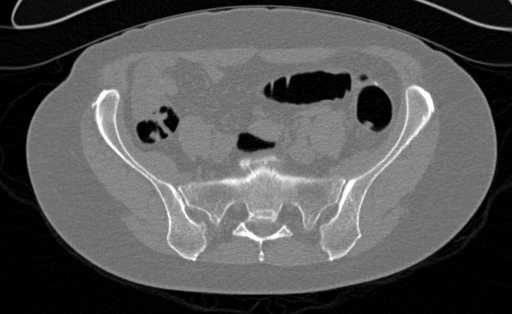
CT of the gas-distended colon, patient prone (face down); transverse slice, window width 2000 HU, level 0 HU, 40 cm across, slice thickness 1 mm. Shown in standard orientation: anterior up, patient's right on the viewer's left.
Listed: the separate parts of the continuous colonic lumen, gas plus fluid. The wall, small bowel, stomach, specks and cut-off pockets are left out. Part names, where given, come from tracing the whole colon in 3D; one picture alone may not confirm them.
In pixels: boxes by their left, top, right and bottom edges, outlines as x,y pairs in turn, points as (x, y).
Level: about 4 cm below the top of the iliac crests. 2 separate pieces of colon lumen.
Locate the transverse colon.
On the patient's left, (l=265, t=72, r=350, b=103), 2.3 cm wide, filled with gas.
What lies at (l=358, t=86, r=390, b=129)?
Sigmoid-descending junction, 2.5 cm wide, filled with gas.
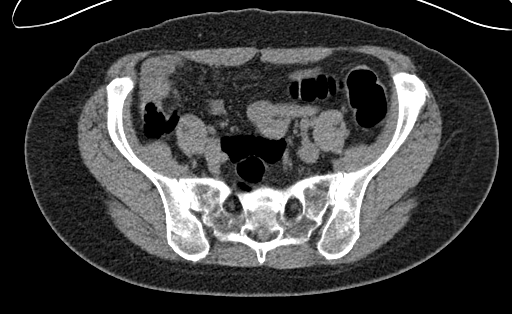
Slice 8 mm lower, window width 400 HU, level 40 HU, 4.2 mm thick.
Colon lumen: 4 pieces.
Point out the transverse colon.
On the patient's left, (l=302, t=81, r=314, b=98), 1.1 cm wide, gas-filled, no fluid; on the patient's left, (l=318, t=77, r=326, b=97), 0.6 cm wide, gas-filled, no fluid.
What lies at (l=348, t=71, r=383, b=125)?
Sigmoid-descending junction, 2.2 cm wide, filled with gas.
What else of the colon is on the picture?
Sigmoid colon, near the midline, (l=238, t=159, r=261, b=180), 1.4 cm wide, filled with gas.
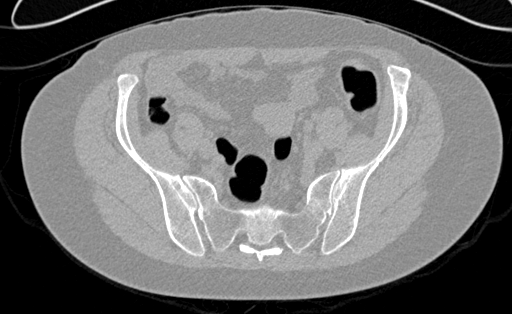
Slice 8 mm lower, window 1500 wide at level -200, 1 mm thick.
Colon lumen: 2 pieces.
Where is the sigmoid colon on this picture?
Near the midline, (l=230, t=155, r=266, b=201), 2.3 cm wide, filled with gas; sigmoid colon near the descending colon, on the patient's left, (l=342, t=67, r=375, b=110), 1.9 cm wide, gas only.